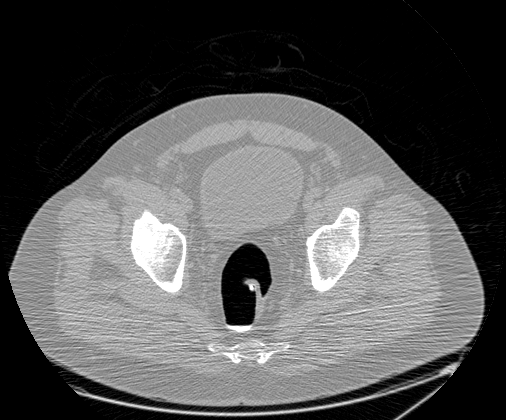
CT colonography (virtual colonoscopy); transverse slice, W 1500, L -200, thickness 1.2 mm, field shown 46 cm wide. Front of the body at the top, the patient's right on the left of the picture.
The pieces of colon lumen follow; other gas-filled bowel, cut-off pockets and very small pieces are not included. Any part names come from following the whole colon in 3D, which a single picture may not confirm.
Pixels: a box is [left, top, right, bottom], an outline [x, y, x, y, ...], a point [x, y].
Patient supine: fluid settles along the posterior wall.
Height: about 12 cm below the iliac crests. Colon lumen: one piece.
| Part | Side | Place | Width | Content |
| --- | --- | --- | --- | --- |
| rectum | near the midline | [222, 244, 270, 331] | 2.9 cm | about 5% fluid, tagged bright, near 980 HU, up to 8 mm deep, fluid at [227, 323, 251, 331] |